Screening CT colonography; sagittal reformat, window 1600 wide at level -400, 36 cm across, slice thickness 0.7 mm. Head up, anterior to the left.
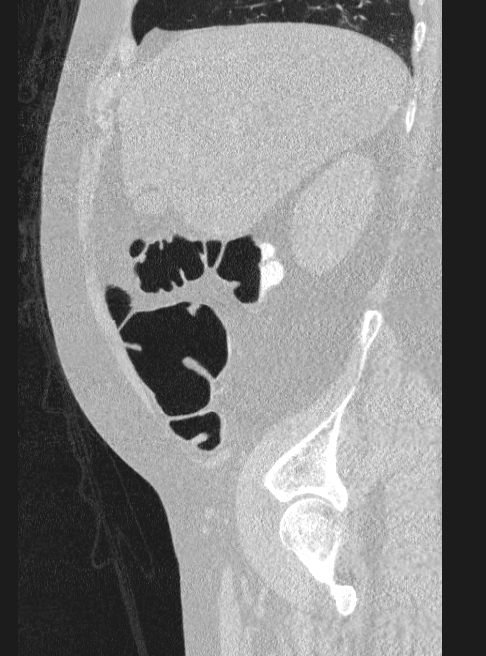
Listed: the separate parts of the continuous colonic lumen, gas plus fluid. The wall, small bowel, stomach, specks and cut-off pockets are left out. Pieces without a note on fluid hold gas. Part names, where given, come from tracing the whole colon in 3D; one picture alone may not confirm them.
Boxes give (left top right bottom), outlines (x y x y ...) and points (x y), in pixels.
The fluid lies against the back wall of the bowel, so the patient is supine (face up).
The plane lies 10 cm right of the midline. The open lumen of the colon shows in 5 places.
Colon at (120 302 226 415): 4.1 cm wide, under 5% fluid, up to 3 mm deep, fluid at (209 386 212 399). Colon at (130 240 143 256): 0.7 cm wide. Colon at (136 238 203 291): 2.4 cm wide. Colon at (207 242 220 265): 0.9 cm wide. Colon at outline (246 237 256 248 258 244 270 244 274 248 275 259 282 266 282 277 279 282 266 289 263 301 252 299 251 302 242 302 234 291 242 284 241 281 223 278 217 271 227 244): 3.1 cm wide, fluid fills about 35%, tagged bright, near 390 HU, up to 20 mm deep, fluid at (257 244 283 301).